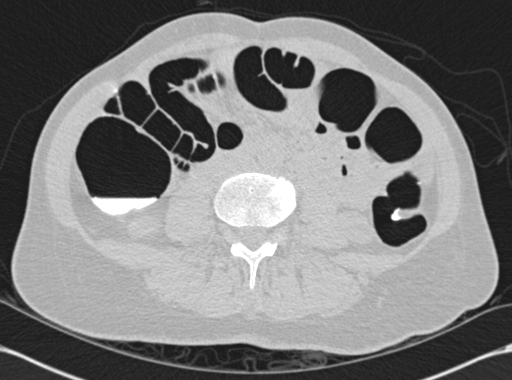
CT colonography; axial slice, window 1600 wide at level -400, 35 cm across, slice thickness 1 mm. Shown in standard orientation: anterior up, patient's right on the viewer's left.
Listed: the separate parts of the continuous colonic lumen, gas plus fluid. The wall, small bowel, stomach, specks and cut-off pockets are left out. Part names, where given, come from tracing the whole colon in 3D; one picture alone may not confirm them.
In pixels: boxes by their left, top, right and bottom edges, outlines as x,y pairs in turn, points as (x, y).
Position: supine (face up), as the fluid layers on the back side.
Level: about 2 cm above the iliac crests. 5 separate pieces of colon lumen.
1. Ascending colon, on the patient's right: (l=76, t=117, r=169, b=215); 5.4 cm wide; 15% of it is fluid, tagged bright, near 670 HU, up to 14 mm deep, fluid at (l=92, t=196, r=157, b=215).
2. Transverse colon, on the patient's right: (l=199, t=76, r=213, b=90); 0.8 cm wide; filled with gas.
3. Transverse colon, on the patient's left: (l=319, t=69, r=374, b=131); 3.5 cm wide; gas-filled, no fluid.
4. Transverse colon, on the patient's left: (l=366, t=108, r=420, b=161); 3.2 cm wide; gas-filled, no fluid.
5. Descending colon, on the patient's left: outline (405,174,416,180,415,184,419,189,418,202,415,206,395,207,389,218,397,222,420,215,425,221,425,226,422,231,406,241,392,245,381,238,375,227,373,202,377,197,388,197,388,185); 2.0 cm wide; gas-filled; some tagged residue lies along the wall.
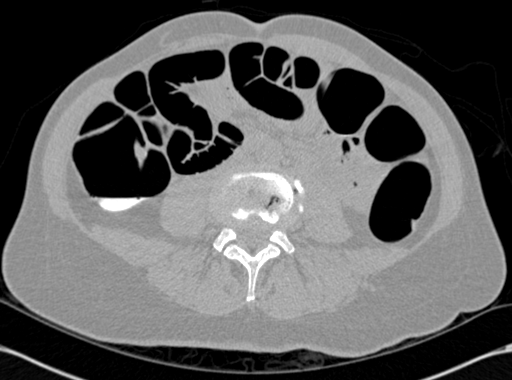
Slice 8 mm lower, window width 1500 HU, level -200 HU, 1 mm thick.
Colon lumen: 6 pieces.
1. Ascending colon, on the patient's right: outline (126,116,136,124,144,143,135,138,132,144,137,167,142,169,150,150,159,152,167,163,169,179,149,199,124,210,110,211,92,198,73,151,76,143,102,134); 3.8 cm wide; fluid fills about 10%, tagged (640 HU), up to 11 mm deep, fluid at (l=92, t=196, r=150, b=211).
2. Ascending colon, on the patient's right: outline (103,103,111,103,118,107,122,110,122,115,81,134,81,129,88,117,97,107); 1.3 cm wide; filled with gas.
3. Cecum-ascending junction, on the patient's right: (l=143, t=122, r=161, b=144); 0.8 cm wide; gas only.
4. Transverse colon, on the patient's left: (l=317, t=69, r=383, b=133); 3.4 cm wide; no fluid.
5. Transverse colon, on the patient's left: (l=365, t=106, r=424, b=160); 3.3 cm wide; no fluid.
6. Descending colon, on the patient's left: (l=370, t=162, r=430, b=241); 3.2 cm wide; filled with gas.
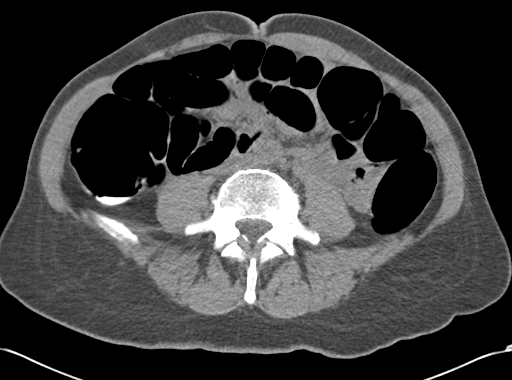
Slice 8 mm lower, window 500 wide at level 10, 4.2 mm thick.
Colon lumen: 6 pieces.
1. Ascending colon near the cecum, on the patient's right: (l=72, t=96, r=167, b=203); 4.5 cm wide; under 5% fluid, contrast-tagged, about 520 HU, up to 7 mm deep, fluid at (l=97, t=194, r=130, b=203).
2. Transverse colon, on the patient's left: (l=318, t=68, r=381, b=127); 3.4 cm wide; filled with gas.
3. Transverse colon, on the patient's left: (l=347, t=111, r=373, b=137); 0.7 cm wide; gas-filled, no fluid.
4. Transverse colon, on the patient's left: (l=364, t=112, r=424, b=159); 2.6 cm wide; filled with gas.
5. Descending colon near the sigmoid colon, on the patient's left: (l=373, t=153, r=434, b=230); 3.3 cm wide; gas only.
6. Transverse colon, on the patient's left: (l=380, t=95, r=396, b=112); 0.9 cm wide; gas-filled, no fluid.